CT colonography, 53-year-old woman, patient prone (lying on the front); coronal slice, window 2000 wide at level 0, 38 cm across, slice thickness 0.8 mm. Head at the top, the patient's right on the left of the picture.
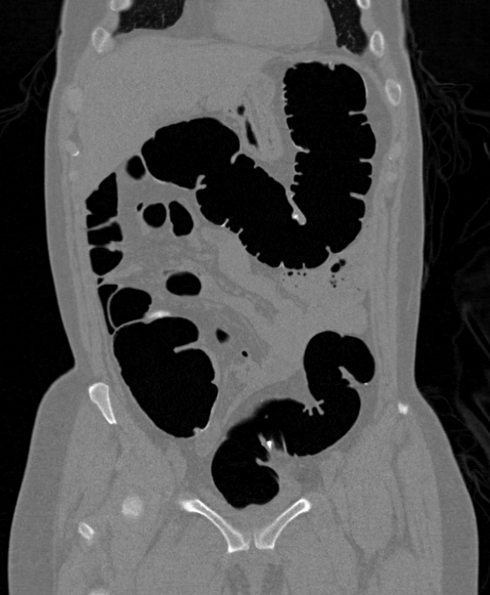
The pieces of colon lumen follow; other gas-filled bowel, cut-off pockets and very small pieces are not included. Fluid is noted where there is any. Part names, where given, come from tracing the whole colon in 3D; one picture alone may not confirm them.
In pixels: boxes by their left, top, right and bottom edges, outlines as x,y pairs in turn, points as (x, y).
Colon lumen: 4 pieces.
1. Cecum near the ascending colon, on the patient's right: (l=114, t=317, r=217, b=436); 5.7 cm wide; gas, with bright residue at its wall.
2. Hepatic flexure, on the patient's right: (l=127, t=157, r=144, b=177); 1.2 cm wide.
3. Transverse colon, across the midline: outline (312,62,331,71,344,65,362,81,364,106,347,114,364,115,360,125,368,124,373,134,372,155,358,159,370,165,370,183,364,194,348,193,364,210,346,246,334,252,326,245,327,256,316,266,303,261,299,268,288,267,282,260,272,266,258,259,259,251,246,249,241,226,234,231,226,226,228,217,215,223,203,214,196,195,207,186,203,173,193,187,160,179,150,172,142,147,163,127,216,120,238,139,230,164,240,155,251,159,254,169,284,188,290,217,304,225,307,218,291,185,303,174,295,169,297,154,310,150,292,138,287,119,294,115,285,111,284,78,299,63); 4.8 cm wide; gas-filled; some tagged residue lies along the wall.
4. Sigmoid colon, on the patient's left: outline (327,331,359,339,373,360,373,374,364,382,337,367,359,398,355,420,313,454,291,455,282,433,281,447,259,432,266,460,256,456,254,461,274,471,277,492,263,503,232,505,213,478,215,454,235,426,270,401,289,399,309,416,313,408,324,414,324,399,309,388,304,355,310,340); 3.6 cm wide; gas-filled; some tagged residue lies along the wall.